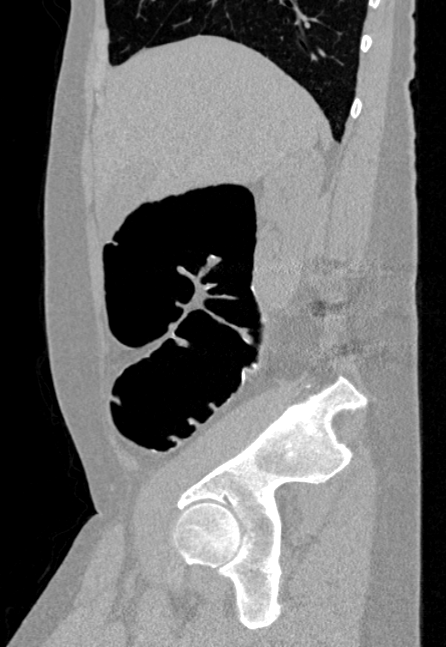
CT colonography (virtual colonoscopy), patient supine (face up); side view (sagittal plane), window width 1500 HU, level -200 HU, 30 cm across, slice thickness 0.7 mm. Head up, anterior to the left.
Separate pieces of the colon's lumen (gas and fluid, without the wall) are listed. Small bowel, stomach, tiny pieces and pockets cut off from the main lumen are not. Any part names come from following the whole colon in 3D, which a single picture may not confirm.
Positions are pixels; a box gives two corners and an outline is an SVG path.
The plane lies 6 cm right of the midline. 2 separate pieces of colon lumen.
Loop of colon at x1=103 y1=185 x2=260 y2=346: 4.9 cm wide, gas-filled; some tagged residue lies along the wall. Loop of colon at outline M198 309L255 347V361L243 365L236 390L224 402L207 404L212 412L203 422L192 416L185 419L194 427L185 438L168 435L166 439L175 444L166 450L137 444L122 434L114 422L111 403L121 405L118 395L112 392L115 382L125 369L149 358L168 339H173L177 346L188 347L189 341L175 331L189 313Z: 5.0 cm wide, gas, with bright residue at its wall.